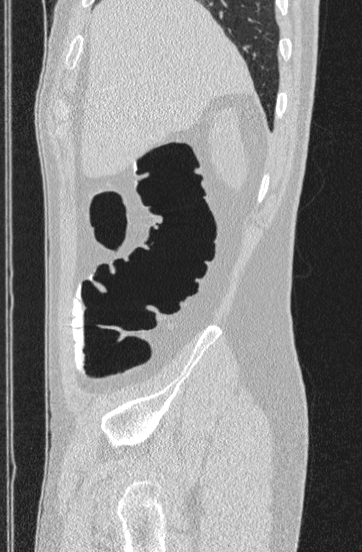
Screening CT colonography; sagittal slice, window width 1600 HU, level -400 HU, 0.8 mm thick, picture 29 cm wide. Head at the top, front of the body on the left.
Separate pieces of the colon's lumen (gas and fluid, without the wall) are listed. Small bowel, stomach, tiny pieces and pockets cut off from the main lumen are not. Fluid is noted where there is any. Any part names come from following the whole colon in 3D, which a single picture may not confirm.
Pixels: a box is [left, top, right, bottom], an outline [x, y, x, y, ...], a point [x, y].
The fluid lies against the front wall of the bowel, so the patient is prone (lying on the front).
The plane lies 11 cm right of the midline. Colon lumen: 2 pieces.
Stretch from the ascending colon to the cecum at outline [171, 143, 187, 145, 198, 164, 193, 172, 201, 176, 202, 198, 215, 226, 213, 257, 203, 261, 204, 274, 194, 278, 196, 291, 181, 299, 176, 311, 144, 306, 154, 313, 153, 327, 95, 325, 118, 332, 119, 343, 126, 337, 146, 342, 148, 359, 101, 377, 83, 374, 75, 364, 71, 329, 77, 287, 88, 280, 106, 293, 93, 277, 99, 266, 107, 265, 114, 275, 116, 260, 128, 262, 137, 248, 150, 249, 151, 227, 157, 230, 163, 216, 152, 212, 137, 190, 150, 172, 137, 173, 133, 165]: 4.8 cm wide, 5% of it is fluid, tagged (630 HU), up to 13 mm deep, fluid at [133, 163, 137, 171] and [71, 285, 86, 374]. Transverse colon at [90, 192, 126, 249]: 2.8 cm wide.